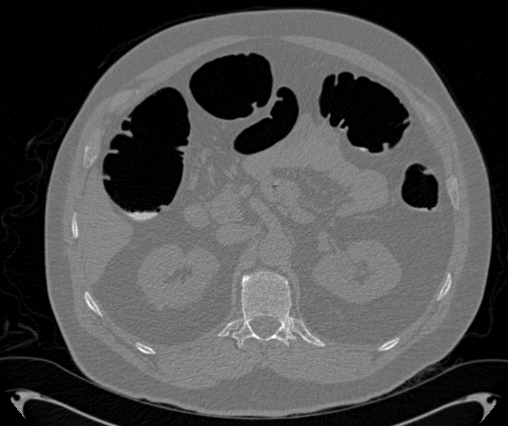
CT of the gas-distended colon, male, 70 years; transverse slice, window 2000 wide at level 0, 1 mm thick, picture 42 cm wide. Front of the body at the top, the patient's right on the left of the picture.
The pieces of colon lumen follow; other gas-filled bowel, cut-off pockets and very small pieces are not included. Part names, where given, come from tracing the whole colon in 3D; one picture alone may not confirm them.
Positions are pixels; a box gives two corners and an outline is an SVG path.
The fluid lies against the posterior wall of the bowel, so the patient is supine (lying on the back).
Level: about 12 cm above the iliac crests. Colon lumen: 4 pieces.
Hepatic flexure, on the patient's right, at x1=103 y1=88 x2=189 y2=220: 5.6 cm wide, under 5% fluid, contrast-tagged, about 410 HU, up to 10 mm deep, fluid at x1=124 y1=209 x2=156 y2=220. Transverse colon, near the midline, at x1=190 y1=54 x2=271 y2=118: 4.9 cm wide, gas-filled, no fluid. Transverse colon, on the patient's left, at outline M345 72L354 80L365 77L387 89L407 112L402 123L408 124L392 146L384 141L381 150L370 151L365 146L355 145L347 135L349 126L341 127L345 121L343 117L334 126L330 123L331 113L325 116L321 113L320 97L325 79L333 75L336 86L338 76Z: 4.6 cm wide, gas only. Descending colon, on the patient's left, at x1=402 y1=164 x2=437 y2=208: 2.7 cm wide, no fluid.